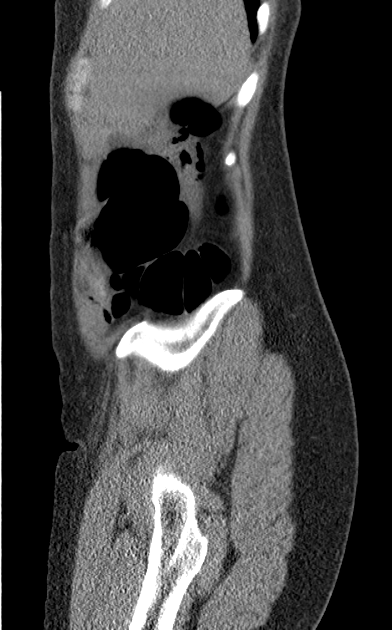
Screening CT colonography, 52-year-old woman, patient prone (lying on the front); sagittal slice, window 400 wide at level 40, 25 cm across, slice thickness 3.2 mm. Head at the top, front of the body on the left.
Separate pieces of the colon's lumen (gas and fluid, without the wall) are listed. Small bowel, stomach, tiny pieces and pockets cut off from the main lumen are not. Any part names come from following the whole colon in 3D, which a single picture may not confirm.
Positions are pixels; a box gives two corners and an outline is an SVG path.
The plane lies 11 cm right of the midline. 6 separate pieces of colon lumen.
1. Cecum near the ascending colon: x1=97 y1=153 x2=185 y2=270; 4.8 cm wide; gas-filled, no fluid.
2. Upper cecum or lowest ascending colon: x1=142 y1=253 x2=181 y2=312; 2.3 cm wide; filled with gas.
3. Right colic (hepatic) flexure: x1=178 y1=105 x2=198 y2=121; 0.8 cm wide; no fluid.
4. Upper cecum or lowest ascending colon: x1=186 y1=252 x2=209 y2=308; 1.5 cm wide; gas-filled, no fluid.
5. Right colic (hepatic) flexure running into the ascending colon: x1=191 y1=110 x2=214 y2=132; 1.1 cm wide; gas only.
6. Upper cecum or lowest ascending colon: x1=203 y1=248 x2=225 y2=275; 1.2 cm wide; gas-filled, no fluid.